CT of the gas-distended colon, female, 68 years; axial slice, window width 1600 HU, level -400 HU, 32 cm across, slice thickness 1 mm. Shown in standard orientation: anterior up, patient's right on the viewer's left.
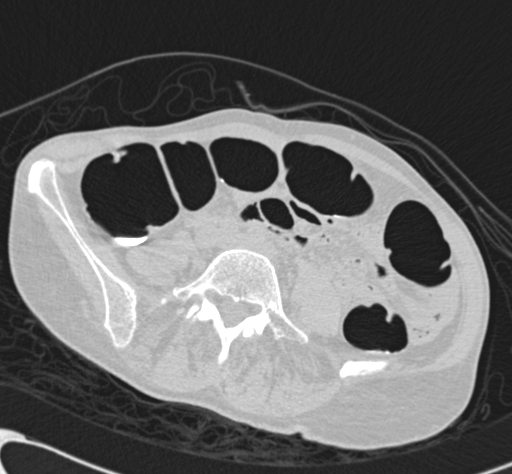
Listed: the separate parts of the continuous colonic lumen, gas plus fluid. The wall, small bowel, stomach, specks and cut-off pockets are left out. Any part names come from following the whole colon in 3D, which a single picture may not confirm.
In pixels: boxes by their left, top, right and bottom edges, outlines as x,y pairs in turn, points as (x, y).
Patient supine: fluid settles along the posterior wall.
The slice lies about 2 cm below the iliac crests. The open lumen of the colon shows in 6 places.
1. Ascending colon, on the patient's right: (l=82, t=144, r=177, b=244); 4.4 cm wide; about 5% fluid, tagged (1850 HU), up to 6 mm deep, fluid at (l=115, t=235, r=145, b=244).
2. Cecum near the ascending colon, on the patient's right: (l=161, t=142, r=215, b=209); 2.5 cm wide; gas-filled, no fluid.
3. Transverse colon, near the midline: (l=210, t=138, r=277, b=191); 3.0 cm wide; gas only.
4. Transverse colon, on the patient's left: (l=283, t=142, r=372, b=215); 3.6 cm wide; filled with gas.
5. Junction of the sigmoid and descending colon, on the patient's left: (l=344, t=304, r=406, b=351); 2.5 cm wide; gas-filled, no fluid.
6. Transverse colon, on the patient's left: (l=384, t=201, r=450, b=285); 3.4 cm wide; no fluid.